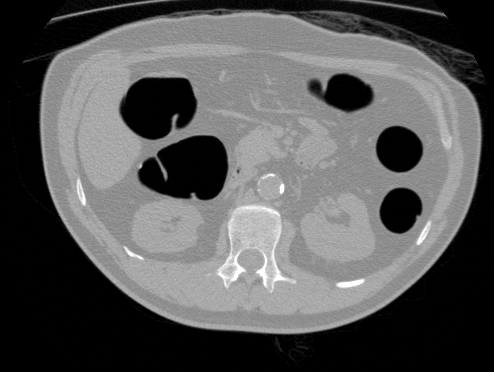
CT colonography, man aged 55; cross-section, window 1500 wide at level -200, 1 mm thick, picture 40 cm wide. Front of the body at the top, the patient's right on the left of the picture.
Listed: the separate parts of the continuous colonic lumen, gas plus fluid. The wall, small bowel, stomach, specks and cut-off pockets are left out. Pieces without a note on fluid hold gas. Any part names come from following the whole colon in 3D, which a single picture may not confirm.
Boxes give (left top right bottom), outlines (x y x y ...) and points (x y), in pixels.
Position: prone, as the fluid layers on the front side.
The slice lies about 11 cm above the iliac crests. 5 separate pieces of colon lumen.
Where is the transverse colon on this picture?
On the patient's right, (121 69 195 138), 4.0 cm wide, fluid fills about 10%, untagged (-10 HU), up to 8 mm deep, fluid at (146 69 185 78); on the patient's left, (324 74 371 110), 2.7 cm wide; on the patient's left, (377 127 421 171), 3.4 cm wide.
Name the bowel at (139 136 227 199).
Ascending colon near the hepatic flexure, 4.5 cm wide.
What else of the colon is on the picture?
Descending colon near the left colic (splenic) flexure, on the patient's left, (380 188 420 232), 2.9 cm wide.